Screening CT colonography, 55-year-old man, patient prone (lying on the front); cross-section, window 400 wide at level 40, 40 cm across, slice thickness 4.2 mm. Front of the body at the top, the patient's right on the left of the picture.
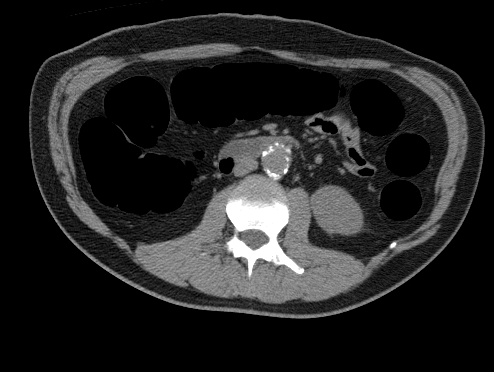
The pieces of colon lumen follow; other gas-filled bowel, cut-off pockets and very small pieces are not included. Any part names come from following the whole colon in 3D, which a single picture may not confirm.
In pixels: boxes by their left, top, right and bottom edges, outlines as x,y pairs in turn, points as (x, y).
Height: about 7 cm above the iliac crests. Colon lumen: 6 pieces.
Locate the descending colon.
On the patient's left, (l=383, t=182, r=419, b=216), 2.4 cm wide, no fluid.
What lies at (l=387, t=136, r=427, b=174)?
Transverse colon, 3.0 cm wide, filled with gas.
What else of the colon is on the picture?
Ascending colon, on the patient's right, outline (94,119,112,125,128,145,135,147,137,162,154,155,166,157,171,168,174,161,183,166,188,188,175,207,157,210,151,202,146,211,137,212,121,208,118,199,107,203,96,195,81,147,82,130), 4.0 cm wide, gas only.
Transverse colon, on the patient's right, (l=106, t=78, r=168, b=145), 3.9 cm wide, no fluid.
Transverse colon, across the midline, (l=172, t=64, r=337, b=125), 4.3 cm wide, gas only.
Transverse colon, on the patient's left, (l=352, t=81, r=401, b=133), 3.3 cm wide, gas only.